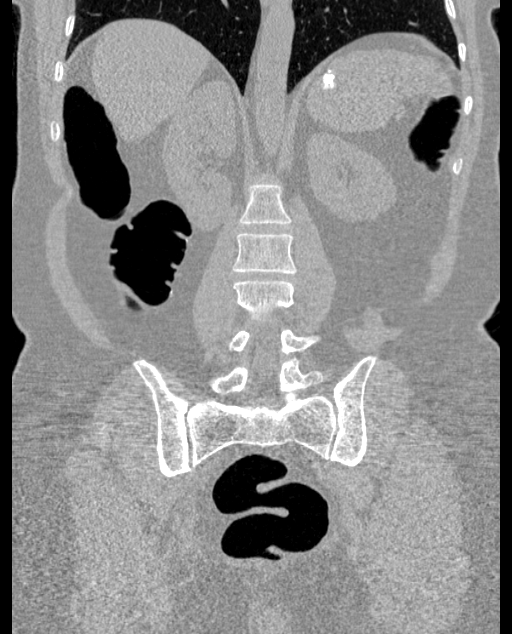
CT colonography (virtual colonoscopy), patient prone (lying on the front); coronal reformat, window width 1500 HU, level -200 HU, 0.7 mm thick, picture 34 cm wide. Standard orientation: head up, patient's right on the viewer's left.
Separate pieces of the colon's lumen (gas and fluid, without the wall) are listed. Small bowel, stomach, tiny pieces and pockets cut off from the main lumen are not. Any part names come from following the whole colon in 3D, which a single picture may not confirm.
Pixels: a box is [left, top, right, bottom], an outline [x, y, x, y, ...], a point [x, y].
The open lumen of the colon shows in 4 places.
1. Loop of colon, on the patient's right: outline [76, 86, 103, 108, 116, 139, 116, 152, 127, 173, 129, 197, 117, 217, 101, 217, 84, 203, 69, 160, 64, 103, 67, 91]; 3.2 cm wide; gas-filled, no fluid.
2. Loop of colon, on the patient's right: outline [156, 201, 177, 206, 189, 224, 190, 233, 173, 230, 184, 240, 185, 248, 181, 249, 183, 255, 178, 263, 169, 263, 174, 271, 171, 280, 164, 280, 169, 287, 166, 298, 152, 304, 119, 279, 115, 265, 110, 262, 118, 251, 111, 246, 116, 230, 122, 225, 132, 230, 132, 219]; 3.6 cm wide; gas only.
3. Loop of colon, near the midline: outline [253, 455, 277, 461, 286, 469, 278, 478, 257, 483, 255, 491, 260, 495, 281, 486, 300, 484, 325, 501, 326, 530, 312, 547, 289, 551, 271, 543, 264, 551, 278, 556, 276, 559, 261, 555, 234, 557, 224, 552, 222, 538, 234, 521, 256, 514, 286, 518, 290, 513, 284, 506, 256, 505, 235, 512, 222, 512, 217, 507, 213, 497, 216, 482, 231, 465]; 2.6 cm wide; filled with gas.
4. Loop of colon, on the patient's left: outline [451, 96, 456, 98, 458, 103, 458, 108, 454, 109, 458, 114, 457, 119, 451, 128, 447, 141, 448, 146, 437, 150, 442, 154, 435, 159, 437, 165, 431, 168, 424, 159, 417, 157, 411, 147, 410, 137, 428, 108, 434, 102, 438, 103, 441, 99]; 2.2 cm wide; gas-filled, no fluid.